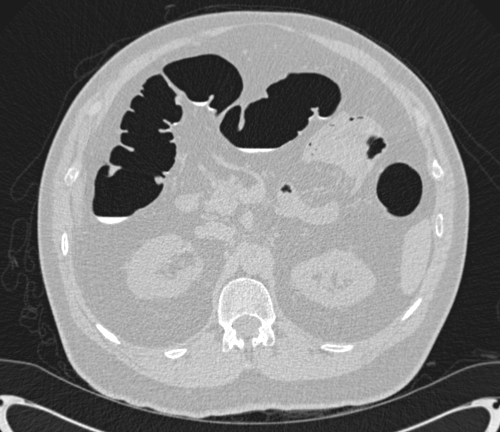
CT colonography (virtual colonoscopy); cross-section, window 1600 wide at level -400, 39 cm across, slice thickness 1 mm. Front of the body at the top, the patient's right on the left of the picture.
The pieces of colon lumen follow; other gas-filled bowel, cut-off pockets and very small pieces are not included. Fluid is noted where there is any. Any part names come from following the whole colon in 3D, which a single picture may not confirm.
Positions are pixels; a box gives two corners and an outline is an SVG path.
Position: supine (face up), as the fluid layers on the back side.
The slice lies about 11 cm above the top of the iliac crests. Colon lumen: 4 pieces.
Stretch from the transverse colon to the ascending colon, on the patient's right, at outline M157 75L175 94L174 104L181 109L177 121L163 118L168 127L157 129L172 135L168 141L175 146L173 162L161 171L164 176H153L154 182L162 186L151 201L123 220L103 222L93 209L96 177L103 166L108 167V178L122 168L110 161L114 148L135 150L121 141V135L129 131L121 128L122 120L128 111H135L131 103L136 96H144L143 85Z: 3.4 cm wide, under 5% fluid, tagged bright, near 520 HU, up to 7 mm deep, fluid at x1=97 y1=215 x2=127 y2=223. Transverse colon, on the patient's right, at outline M202 55H215L224 59L236 69L241 79L242 87L238 96L218 113L216 108L210 106L215 96L213 93L206 100H192L164 72V68L173 62Z: 3.2 cm wide, gas-filled; some tagged residue lies along the wall. Transverse colon, on the patient's left, at outline M303 73L324 76L338 88L339 100L325 118H320L318 106H311L312 114L304 127L271 151L240 150L221 131L229 110L239 106L236 127L240 131L246 121L245 110L251 103L267 99V89L290 74Z: 3.8 cm wide, a little fluid, tagged bright, near 490 HU, up to 5 mm deep, fluid at x1=239 y1=147 x2=265 y2=152. Descending colon, on the patient's left, at x1=377 y1=163 x2=421 y2=215: 3.4 cm wide.